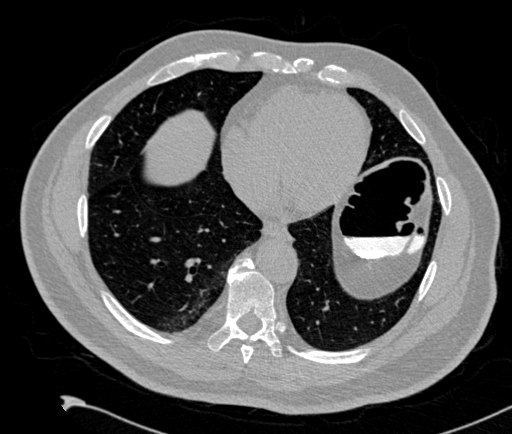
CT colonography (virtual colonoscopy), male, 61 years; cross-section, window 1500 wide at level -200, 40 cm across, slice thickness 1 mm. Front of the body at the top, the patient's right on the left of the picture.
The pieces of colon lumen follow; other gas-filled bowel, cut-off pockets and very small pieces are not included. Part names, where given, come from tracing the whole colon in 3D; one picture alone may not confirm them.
In pixels: boxes by their left, top, right and bottom edges, outlines as x,y pairs in turn, points as (x, y).
Position: supine (face up), as the fluid layers on the posterior side.
Height: about 22 cm above the top of the iliac crests. 2 separate pieces of colon lumen.
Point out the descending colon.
On the patient's left, (l=415, t=228, r=423, b=251), 0.7 cm wide, 85% of it is fluid, tagged (490 HU), up to 15 mm deep, fluid at (l=415, t=233, r=423, b=251).
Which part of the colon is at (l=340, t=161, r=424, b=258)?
Left colic (splenic) flexure, 4.0 cm wide, about 20% fluid, contrast-tagged, about 550 HU, up to 20 mm deep, fluid at (l=345, t=234, r=410, b=258).